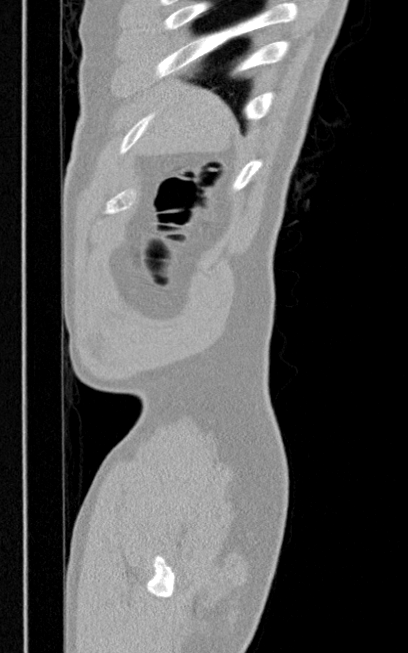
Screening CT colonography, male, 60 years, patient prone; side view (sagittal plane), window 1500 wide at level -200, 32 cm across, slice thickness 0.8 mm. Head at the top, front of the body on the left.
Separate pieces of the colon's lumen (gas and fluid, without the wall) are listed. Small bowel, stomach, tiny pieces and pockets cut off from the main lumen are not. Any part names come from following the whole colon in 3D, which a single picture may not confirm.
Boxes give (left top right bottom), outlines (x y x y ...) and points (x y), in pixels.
The plane lies 15 cm right of the midline. Colon lumen: 3 pieces.
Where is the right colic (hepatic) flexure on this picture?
Right colic (hepatic) flexure running into the ascending colon, (155 178 201 223), 2.3 cm wide, filled with gas; (200 172 217 185), 0.7 cm wide, gas only.
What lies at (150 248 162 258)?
Ascending colon, 0.6 cm wide, no fluid.